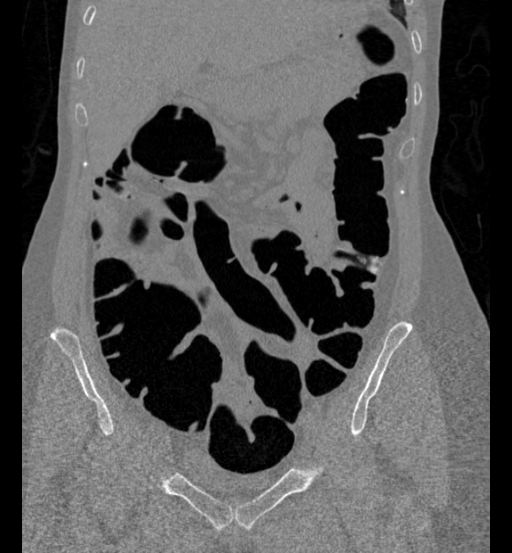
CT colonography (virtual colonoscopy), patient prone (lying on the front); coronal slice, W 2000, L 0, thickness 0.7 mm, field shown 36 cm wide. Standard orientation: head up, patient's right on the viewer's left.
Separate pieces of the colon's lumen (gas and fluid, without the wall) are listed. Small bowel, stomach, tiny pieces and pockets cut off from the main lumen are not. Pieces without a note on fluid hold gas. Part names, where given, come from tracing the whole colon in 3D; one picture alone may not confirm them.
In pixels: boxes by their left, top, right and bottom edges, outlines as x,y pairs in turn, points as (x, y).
The open lumen of the colon shows in 13 places.
| Part | Side | Place | Width | Content |
| --- | --- | --- | --- | --- |
| ascending colon | on the patient's right | (l=94, t=258, r=133, b=296) | 2.1 cm | gas |
| cecum near the ascending colon | on the patient's right | outline (135,280,141,280,145,290,156,283,182,292,199,313,199,322,184,333,167,360,182,354,197,336,206,337,219,353,221,369,218,379,209,385,211,402,202,429,197,429,196,419,184,430,157,417,145,406,144,397,149,392,146,385,133,396,126,389,131,379,121,381,110,371,107,360,118,357,120,352,104,355,101,341,119,335,125,323,120,321,99,336,95,303,118,296) | 4.4 cm | gas |
| transverse colon running into the hepatic flexure | on the patient's right | (l=132, t=106, r=223, b=181) | 3.6 cm | gas |
| sigmoid colon | on the patient's right | (l=132, t=221, r=145, b=239) | 0.8 cm | gas |
| sigmoid colon | on the patient's right | outline (176,193,181,193,186,201,187,206,185,220,181,220,171,210,171,208,166,202,166,199,172,198) | 1.2 cm | gas |
| sigmoid colon | across the midline | outline (199,201,226,223,233,256,225,262,229,264,236,259,249,277,269,291,293,325,291,339,242,319,220,294,198,254,194,237) | 2.7 cm | gas |
| sigmoid colon | near the midline | (l=209, t=406, r=293, b=472) | 2.7 cm | gas |
| sigmoid colon | near the midline | outline (253,341,264,354,289,361,296,366,300,382,300,407,292,422,281,417,278,410,267,405,256,392,255,378,248,373,245,362,245,353) | 3.1 cm | gas |
| transverse colon | on the patient's left | outline (283,231,293,233,300,241,293,248,303,253,304,274,308,275,314,267,324,271,338,298,345,292,332,270,343,272,353,266,374,275,373,281,358,284,363,290,371,290,373,298,371,318,363,327,343,321,340,327,317,334,312,330,312,316,306,326,300,319,278,279,271,274,278,263,272,262,264,272,252,250,255,241,270,241) | 3.0 cm | gas |
| sigmoid colon near the descending colon | on the patient's left | (l=306, t=360, r=345, b=395) | 2.1 cm | gas |
| junction of the sigmoid and descending colon | on the patient's left | outline (346,332,355,333,361,338,361,345,357,350,356,359,350,368,344,367,333,357,324,353,319,348,320,340) | 1.9 cm | gas |
| transverse colon near the left colic (splenic) flexure | on the patient's left | outline (390,74,404,77,404,114,395,126,386,126,386,133,369,131,356,135,361,140,379,139,382,147,381,155,370,158,379,160,382,166,382,187,375,194,384,199,388,239,386,253,377,258,380,265,371,269,352,258,334,256,337,249,362,253,339,235,339,225,345,221,337,217,333,194,338,155,324,119,343,100,357,100,364,82) | 3.3 cm | almost all gas |
| left colic (splenic) flexure | on the patient's left | (l=358, t=27, r=393, b=63) | 1.9 cm | gas |